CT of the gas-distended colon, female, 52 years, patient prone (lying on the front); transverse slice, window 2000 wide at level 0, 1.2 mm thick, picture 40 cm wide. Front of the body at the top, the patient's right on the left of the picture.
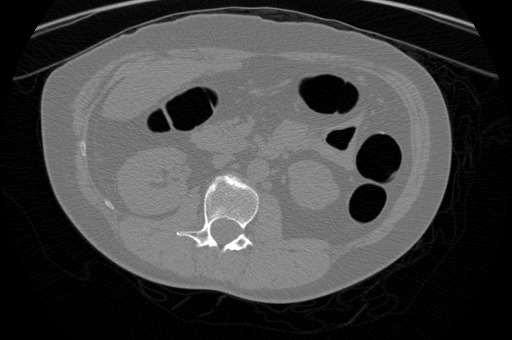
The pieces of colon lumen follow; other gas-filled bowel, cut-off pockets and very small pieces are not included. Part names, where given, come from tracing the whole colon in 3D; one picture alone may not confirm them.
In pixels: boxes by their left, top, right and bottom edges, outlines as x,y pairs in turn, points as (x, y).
The slice lies about 8 cm above the iliac crests. The open lumen of the colon shows in 5 places.
1. Right colic (hepatic) flexure, on the patient's right: (l=148, t=110, r=169, b=131); 1.4 cm wide; gas only.
2. Transverse colon near the right colic (hepatic) flexure, on the patient's right: (l=166, t=87, r=216, b=129); 2.7 cm wide; gas only.
3. Transverse colon, on the patient's left: (l=300, t=75, r=357, b=112); 2.9 cm wide; gas-filled, no fluid.
4. Descending colon, on the patient's left: (l=349, t=184, r=385, b=221); 2.5 cm wide; gas-filled, no fluid.
5. Transverse colon, on the patient's left: (l=357, t=134, r=400, b=181); 3.2 cm wide; no fluid.